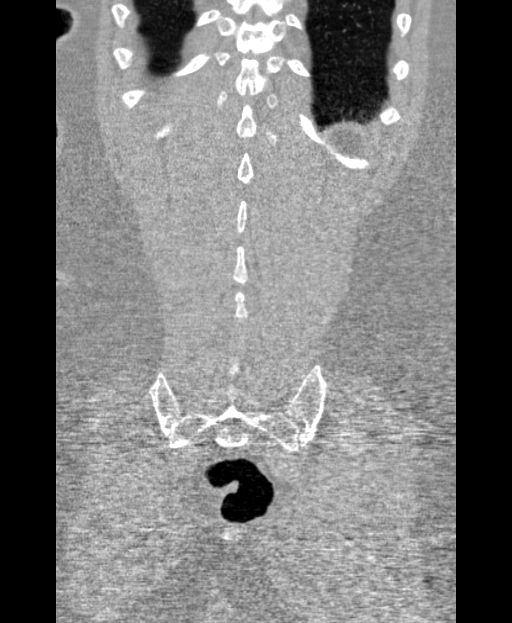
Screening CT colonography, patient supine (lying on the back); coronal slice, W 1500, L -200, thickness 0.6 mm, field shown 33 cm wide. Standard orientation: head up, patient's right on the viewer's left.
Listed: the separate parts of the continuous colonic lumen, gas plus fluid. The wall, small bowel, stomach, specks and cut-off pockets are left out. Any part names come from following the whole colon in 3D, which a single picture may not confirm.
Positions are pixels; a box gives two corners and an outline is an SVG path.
One piece of colon lumen.
| Part | Side | Place | Width | Content |
| --- | --- | --- | --- | --- |
| loop of colon | near the midline | outline M240 459L255 466L271 484L272 491L264 512L246 521L229 520L224 517L221 510L225 498L230 493L238 491L240 482L232 479L220 486L214 485L208 475L209 470L216 464Z | 2.2 cm | gas-filled, no fluid |